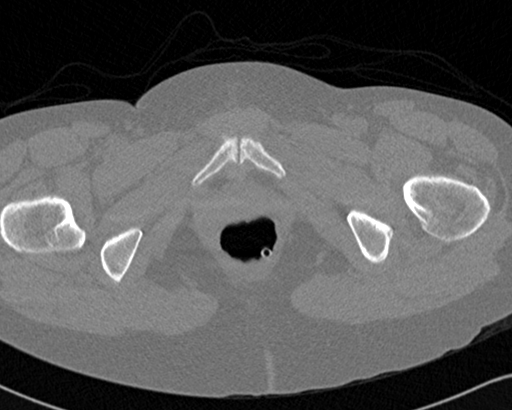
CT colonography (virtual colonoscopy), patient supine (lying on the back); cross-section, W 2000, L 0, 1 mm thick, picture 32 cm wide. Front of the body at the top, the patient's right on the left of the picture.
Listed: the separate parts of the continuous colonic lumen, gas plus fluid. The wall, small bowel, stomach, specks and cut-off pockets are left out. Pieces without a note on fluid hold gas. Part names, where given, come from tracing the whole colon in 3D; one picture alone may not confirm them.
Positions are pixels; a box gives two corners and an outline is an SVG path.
The slice lies about 18 cm below the iliac crests. One piece of colon lumen.
1. Rectum, near the midline: x1=221 y1=219 x2=275 y2=259; 2.1 cm wide.